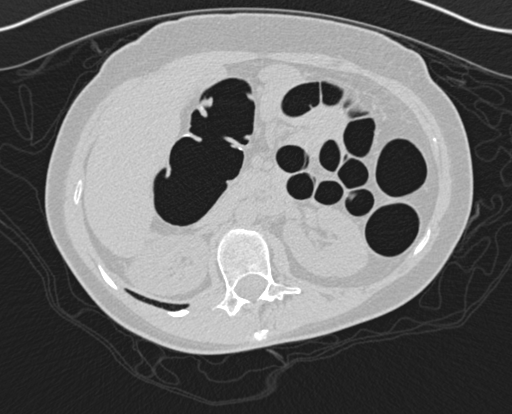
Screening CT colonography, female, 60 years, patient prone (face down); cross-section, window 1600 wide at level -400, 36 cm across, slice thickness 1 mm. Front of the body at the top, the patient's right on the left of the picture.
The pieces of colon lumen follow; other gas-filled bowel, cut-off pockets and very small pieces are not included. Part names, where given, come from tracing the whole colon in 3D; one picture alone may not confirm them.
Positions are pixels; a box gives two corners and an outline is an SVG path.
Height: about 9 cm above the top of the iliac crests. Colon lumen: 3 pieces.
1. Transverse colon running into the right colic (hepatic) flexure, on the patient's right: outline M227 79L244 81L250 89L245 95L254 106L252 130L242 137L246 143L232 136L222 137L231 148L242 152L241 165L234 177L225 180V188L203 215L191 223H171L155 207V179L163 169L164 177L170 176V155L179 140L188 137L198 143L202 141L190 131L192 114L197 110L206 118V108L214 101L211 95L201 98L202 95Z; 3.9 cm wide; gas-filled, no fluid.
2. Descending colon, on the patient's left: x1=366 y1=204 x2=418 y2=255; 3.4 cm wide; no fluid.
3. Transverse colon, on the patient's left: x1=376 y1=139 x2=426 y2=196; 3.4 cm wide; no fluid.